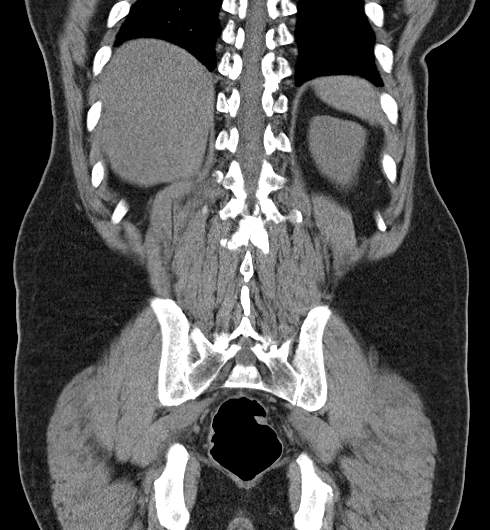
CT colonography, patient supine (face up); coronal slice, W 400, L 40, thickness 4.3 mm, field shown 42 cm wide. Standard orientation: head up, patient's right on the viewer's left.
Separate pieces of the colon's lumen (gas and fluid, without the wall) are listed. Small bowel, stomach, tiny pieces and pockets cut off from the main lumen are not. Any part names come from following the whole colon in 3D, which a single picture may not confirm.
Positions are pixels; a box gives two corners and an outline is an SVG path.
One piece of colon lumen.
1. Rectum, near the midline: x1=212 y1=399 x2=280 y2=479; 4.5 cm wide; no fluid.